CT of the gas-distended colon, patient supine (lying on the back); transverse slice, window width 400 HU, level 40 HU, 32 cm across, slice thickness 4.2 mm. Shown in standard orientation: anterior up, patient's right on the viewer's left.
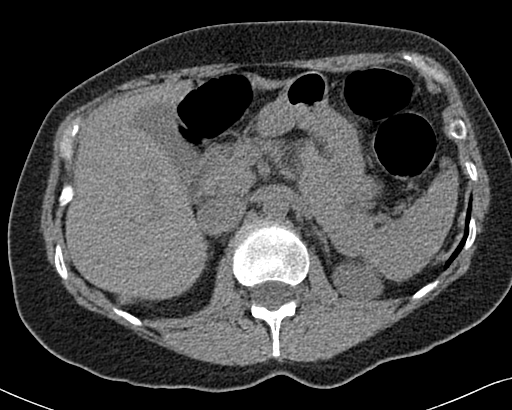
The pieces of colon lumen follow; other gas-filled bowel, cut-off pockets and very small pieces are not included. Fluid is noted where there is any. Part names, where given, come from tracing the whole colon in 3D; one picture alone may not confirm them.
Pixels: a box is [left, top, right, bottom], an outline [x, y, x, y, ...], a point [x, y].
Level: about 9 cm above the top of the iliac crests. The open lumen of the colon shows in 3 places.
Right colic (hepatic) flexure, on the patient's right, at [179, 78, 248, 136]: 2.8 cm wide. Transverse colon, on the patient's left, at outline [370, 70, 392, 73, 397, 77, 404, 78, 409, 84, 405, 102, 400, 107, 378, 117, 369, 115, 369, 109, 372, 107, 369, 104, 370, 100, 351, 92, 350, 97, 347, 91, 350, 82]: 2.3 cm wide. Descending colon near the left colic (splenic) flexure, on the patient's left, at [376, 116, 434, 174]: 3.3 cm wide.